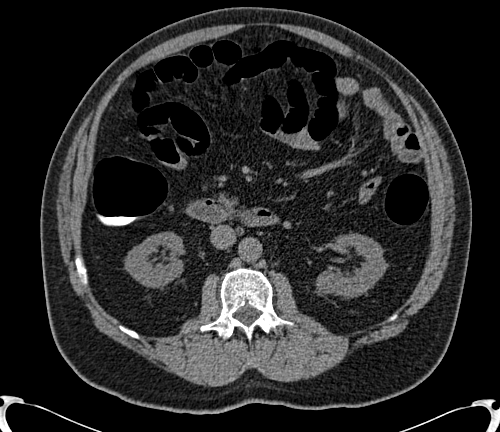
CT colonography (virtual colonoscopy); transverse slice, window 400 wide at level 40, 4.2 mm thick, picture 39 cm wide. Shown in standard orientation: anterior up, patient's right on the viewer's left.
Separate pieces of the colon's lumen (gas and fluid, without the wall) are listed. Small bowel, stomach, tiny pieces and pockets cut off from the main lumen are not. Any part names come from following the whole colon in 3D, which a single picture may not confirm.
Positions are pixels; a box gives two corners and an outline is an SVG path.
Patient supine (face up): fluid settles along the back wall.
Height: about 7 cm above the iliac crests. The open lumen of the colon shows in 2 places.
Ascending colon, on the patient's right, at x1=94 y1=158 x2=166 y2=225: 4.4 cm wide, 10% of it is fluid, tagged bright, near 480 HU, up to 9 mm deep, fluid at x1=100 y1=214 x2=137 y2=225. Descending colon, on the patient's left, at x1=386 y1=175 x2=426 y2=223: 3.0 cm wide, filled with gas.
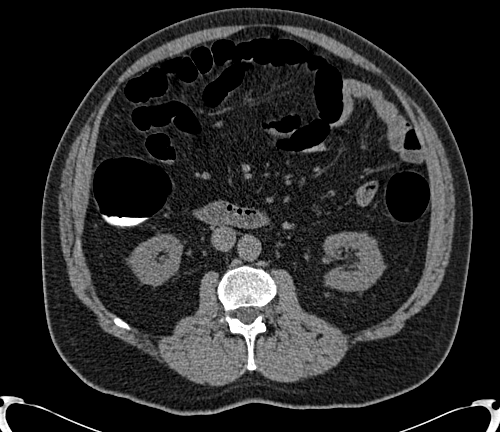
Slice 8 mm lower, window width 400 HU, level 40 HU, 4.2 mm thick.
Colon lumen: 2 pieces.
Ascending colon, on the patient's right, at x1=95 y1=159 x2=164 y2=225: 4.5 cm wide, about 10% fluid, tagged (500 HU), up to 11 mm deep, fluid at x1=103 y1=212 x2=146 y2=225. Descending colon, on the patient's left, at x1=387 y1=173 x2=428 y2=220: 3.2 cm wide, gas-filled, no fluid.
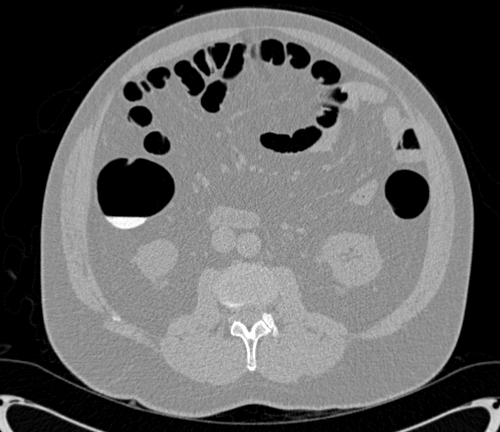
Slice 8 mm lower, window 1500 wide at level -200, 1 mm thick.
The open lumen of the colon shows in 2 places.
Ascending colon, on the patient's right, at x1=98 y1=159 x2=173 y2=228: 4.7 cm wide, 10% of it is fluid, tagged (520 HU), up to 11 mm deep, fluid at x1=105 y1=215 x2=149 y2=228. Descending colon, on the patient's left, at x1=385 y1=170 x2=428 y2=218: 3.2 cm wide, gas only.